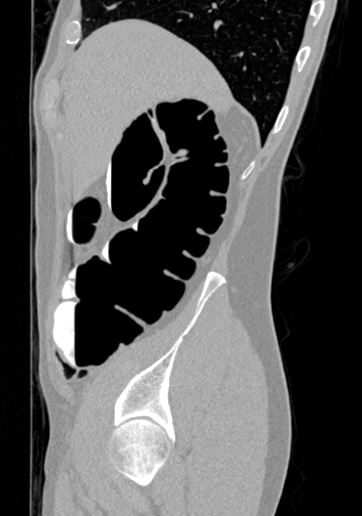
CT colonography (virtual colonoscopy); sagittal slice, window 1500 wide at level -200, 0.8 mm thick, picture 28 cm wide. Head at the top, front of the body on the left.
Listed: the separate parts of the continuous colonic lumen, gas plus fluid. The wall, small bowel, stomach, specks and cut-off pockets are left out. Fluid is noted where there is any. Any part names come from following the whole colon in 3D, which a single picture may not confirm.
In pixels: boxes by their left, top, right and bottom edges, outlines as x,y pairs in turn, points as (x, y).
The fluid lies against the front wall of the bowel, so the patient is prone (face down).
The plane lies 9 cm right of the midline. Colon lumen: 3 pieces.
1. Stretch from the hepatic flexure to the cecum: outline (183,99,206,105,196,119,211,111,217,129,212,138,225,144,226,160,213,166,227,168,226,190,208,191,225,199,221,222,213,232,195,228,208,238,201,255,181,251,195,264,188,278,162,270,184,285,176,303,150,324,115,303,142,331,127,344,120,341,102,362,78,366,54,339,57,308,81,300,64,298,64,283,94,256,111,264,103,255,106,243,120,231,136,232,134,224,166,199,171,166,190,158,185,147,171,151,156,109); 4.8 cm wide; about 5% fluid, tagged bright, near 670 HU, up to 18 mm deep, fluid at (l=103, t=242, r=109, b=258), (l=62, t=268, r=78, b=298) and (l=54, t=302, r=76, b=362).
2. Transverse colon: (l=67, t=198, r=100, b=243); 2.0 cm wide; 15% of it is fluid, tagged (750 HU), up to 6 mm deep, fluid at (l=67, t=209, r=74, b=241).
3. Transverse colon near the hepatic flexure: (l=107, t=114, r=164, b=220); 3.2 cm wide; a little fluid, tagged (990 HU), up to 4 mm deep, fluid at (l=107, t=172, r=111, b=195).